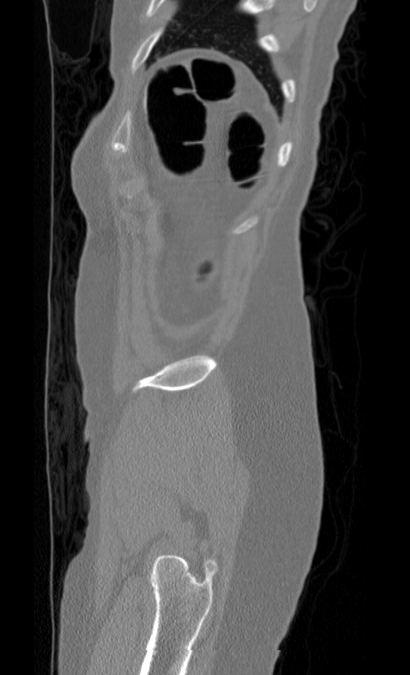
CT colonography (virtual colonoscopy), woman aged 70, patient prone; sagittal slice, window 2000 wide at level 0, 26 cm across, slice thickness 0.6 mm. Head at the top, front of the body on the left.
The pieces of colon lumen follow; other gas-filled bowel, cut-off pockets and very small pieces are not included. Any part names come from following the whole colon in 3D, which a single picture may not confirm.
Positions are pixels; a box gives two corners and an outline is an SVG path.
The plane lies 12 cm left of the midline. The open lumen of the colon shows in 3 places.
Colon at x1=144 y1=66 x2=204 y2=172: 3.0 cm wide, under 5% fluid, tagged bright, near 250 HU, up to 3 mm deep, fluid at x1=144 y1=88 x2=147 y2=105. Colon at x1=192 y1=60 x2=233 y2=100: 2.3 cm wide, gas-filled, no fluid. Colon at x1=229 y1=115 x2=263 y2=180: 2.0 cm wide, gas-filled, no fluid.